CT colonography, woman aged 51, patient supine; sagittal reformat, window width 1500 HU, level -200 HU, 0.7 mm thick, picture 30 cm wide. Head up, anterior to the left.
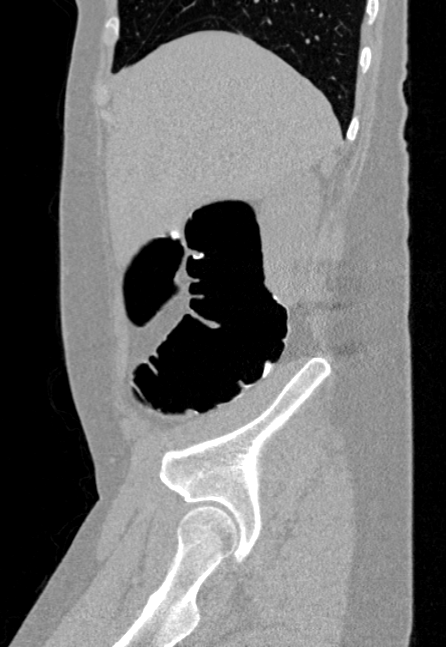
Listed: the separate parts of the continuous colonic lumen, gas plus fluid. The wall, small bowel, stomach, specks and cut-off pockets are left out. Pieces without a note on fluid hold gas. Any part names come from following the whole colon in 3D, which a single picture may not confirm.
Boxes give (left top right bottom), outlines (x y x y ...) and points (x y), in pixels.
The plane lies 8 cm right of the midline. Colon lumen: 2 pieces.
Colonic loop at (124 237 183 325): 3.2 cm wide. Colonic loop at outline (223 201 242 201 254 214 262 283 286 314 286 332 280 339 282 350 275 361 267 358 263 362 259 378 247 384 237 380 239 391 226 402 216 403 205 411 186 408 181 412 164 412 148 402 134 381 134 373 139 365 146 364 158 375 149 358 159 357 158 347 185 315 212 329 221 326 190 307 192 298 202 300 205 296 190 293 190 285 200 279 189 275 187 260 191 255 194 260 203 259 205 254 188 246 185 226 199 208): 5.4 cm wide, gas-filled; some tagged residue lies along the wall.